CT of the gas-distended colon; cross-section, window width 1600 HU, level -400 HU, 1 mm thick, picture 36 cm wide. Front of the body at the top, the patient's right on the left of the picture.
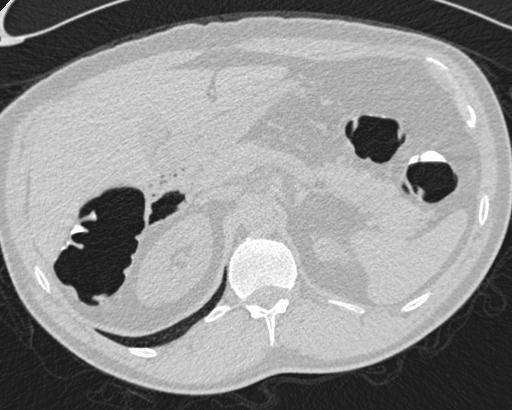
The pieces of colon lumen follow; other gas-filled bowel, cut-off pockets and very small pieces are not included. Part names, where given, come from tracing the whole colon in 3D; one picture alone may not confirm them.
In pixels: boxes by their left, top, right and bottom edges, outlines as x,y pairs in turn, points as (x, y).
The fluid lies against the front wall of the bowel, so the patient is prone (face down).
Level: about 14 cm above the top of the iliac crests. Colon lumen: 3 pieces.
1. Right colic (hepatic) flexure, on the patient's right: outline (121,188,132,188,142,194,143,227,133,237,136,247,121,272,121,284,110,294,93,294,90,298,97,303,90,304,81,300,73,285,58,277,54,265,69,246,80,250,85,246,72,236,87,233,89,229,81,223,94,222,98,217,94,209,80,216,82,208,105,192); 3.4 cm wide; gas, with bright residue at its wall.
2. Transverse colon, on the patient's left: (l=346, t=116, r=403, b=162); 2.8 cm wide; gas-filled, no fluid.
3. Descending colon, on the patient's left: (l=407, t=151, r=456, b=201); 2.5 cm wide; fluid fills about 20%, tagged bright, near 1140 HU, up to 10 mm deep, fluid at (l=409, t=151, r=444, b=165).
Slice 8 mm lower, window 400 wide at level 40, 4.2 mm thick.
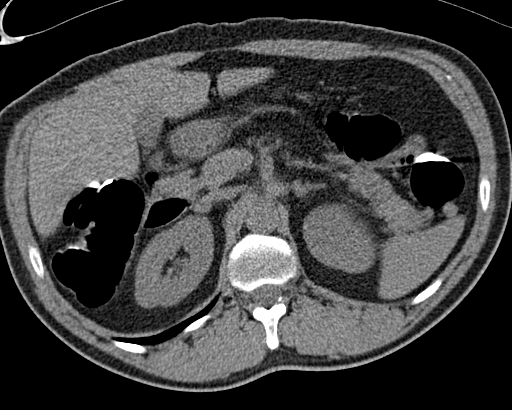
Colon lumen: 4 pieces.
1. Right colic (hepatic) flexure, on the patient's right: outline (114,181,130,183,140,191,141,209,134,231,125,236,131,238,131,244,111,294,104,301,89,305,79,298,77,289,58,277,54,259,57,256,65,264,70,250,95,254,88,237,100,232,97,221,90,218,79,226,77,217,88,190,99,195); 3.1 cm wide; gas-filled; some tagged residue lies along the wall.
2. Transverse colon near the right colic (hepatic) flexure, on the patient's right: (l=65, t=198, r=80, b=223); 0.5 cm wide; gas-filled, no fluid.
3. Transverse colon, on the patient's left: (l=329, t=116, r=397, b=158); 2.5 cm wide; gas only.
4. Descending colon, on the patient's left: (l=412, t=154, r=462, b=204); 2.6 cm wide; about 15% fluid, tagged (750 HU), up to 8 mm deep, fluid at (l=416, t=154, r=447, b=164).
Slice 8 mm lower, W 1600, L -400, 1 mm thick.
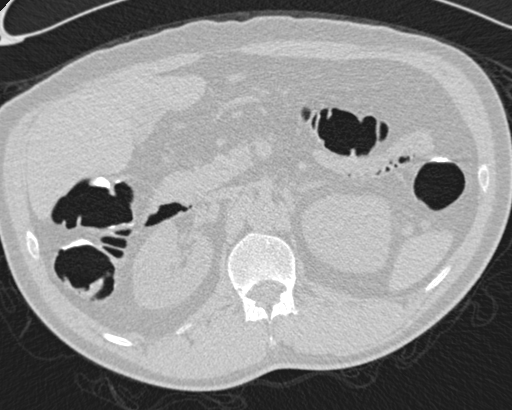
Colon lumen: 5 pieces.
1. Transverse colon running into the right colic (hepatic) flexure, on the patient's right: (l=52, t=178, r=131, b=227); 2.5 cm wide; about 5% fluid, tagged (1120 HU), up to 8 mm deep, fluid at (l=93, t=178, r=109, b=189).
2. Ascending colon near the right colic (hepatic) flexure, on the patient's right: outline (82,246,90,246,102,253,113,267,112,289,102,297,97,295,104,286,105,277,111,275,109,271,107,270,104,275,90,282,86,288,74,286,66,275,63,274,61,278,55,269,60,250,66,251); 2.6 cm wide; gas-filled; some tagged residue lies along the wall.
3. Right colic (hepatic) flexure, on the patient's right: (l=102, t=237, r=125, b=246); 0.5 cm wide; gas only.
4. Transverse colon, on the patient's left: (l=319, t=109, r=375, b=154); 2.5 cm wide; no fluid.
5. Descending colon, on the patient's left: (l=414, t=157, r=464, b=209); 3.1 cm wide; 5% of it is fluid, tagged (660 HU), up to 5 mm deep, fluid at (l=431, t=157, r=449, b=163).